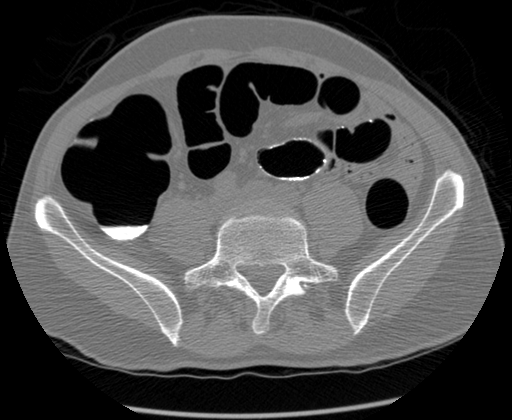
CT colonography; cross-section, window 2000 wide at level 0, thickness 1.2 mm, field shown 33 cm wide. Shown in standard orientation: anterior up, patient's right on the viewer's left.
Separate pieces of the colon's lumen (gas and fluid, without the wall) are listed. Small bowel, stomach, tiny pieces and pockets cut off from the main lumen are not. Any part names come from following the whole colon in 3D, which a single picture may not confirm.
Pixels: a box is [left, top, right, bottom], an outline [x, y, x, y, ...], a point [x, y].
Position: supine (face up), as the fluid layers on the posterior side.
The slice lies about 3 cm below the top of the iliac crests. The open lumen of the colon shows in 2 places.
1. Cecum near the ascending colon, on the patient's right: [62, 95, 170, 240]; 4.8 cm wide; fluid fills about 5%, contrast-tagged, about 1310 HU, up to 11 mm deep, fluid at [101, 224, 147, 240].
2. Junction of the sigmoid and descending colon, on the patient's left: [366, 179, 407, 227]; 2.6 cm wide; filled with gas.